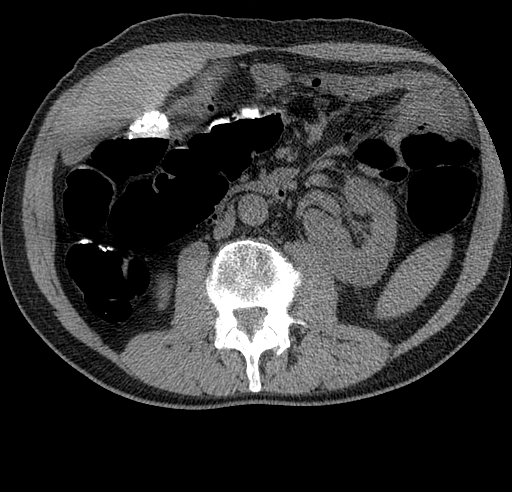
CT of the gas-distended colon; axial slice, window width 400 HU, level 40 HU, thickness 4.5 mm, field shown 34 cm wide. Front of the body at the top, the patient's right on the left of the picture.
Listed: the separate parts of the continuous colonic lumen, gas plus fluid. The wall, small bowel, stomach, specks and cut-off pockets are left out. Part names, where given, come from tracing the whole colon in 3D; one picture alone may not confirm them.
Positions are pixels; a box gives two corners and an outline is an SVG path.
Position: prone (face down), as the fluid layers on the front side.
Level: about 6 cm above the iliac crests. The open lumen of the colon shows in 8 places.
1. Cecum-ascending junction, on the patient's right: x1=64 y1=170 x2=110 y2=231; 2.8 cm wide; no fluid.
2. Ascending colon near the right colic (hepatic) flexure, on the patient's right: outline M85 245L95 246L102 254L116 255V263L127 293L124 296H101L96 311L90 306L85 292L71 273L67 259L74 246Z; 2.8 cm wide; gas-filled; some tagged residue lies along the wall.
3. Cecum near the ascending colon, on the patient's right: outline M145 118L162 119L164 123L162 135L150 138L166 142L157 163L151 169L133 173L118 171L117 173L123 177L118 182L110 174L89 162L102 165L92 155L105 143L141 140L134 134V129Z; 2.2 cm wide; 20% of it is fluid, tagged bright, near 350 HU, up to 14 mm deep, fluid at x1=134 y1=118 x2=164 y2=138.
4. Ascending colon, on the patient's right: x1=104 y1=305 x2=128 y2=320; 0.9 cm wide; filled with gas.
5. Transverse colon, on the patient's right: outline M248 108L255 109L256 121L278 114L281 130L266 148L257 150L253 145L248 152V164L232 179L221 166L215 167L216 176L227 187L212 204L211 211L193 227L163 244L151 246L142 244L137 235L135 243L127 241L110 227L113 209L131 185L149 180L150 189L160 194L159 175L168 181L178 177L163 166L170 153L189 151L193 139L212 133V122L231 119Z; 3.3 cm wide; 5% of it is fluid, tagged bright, near 290 HU, fluid at x1=211 y1=108 x2=255 y2=128.
6. Ascending colon, on the patient's right: x1=131 y1=262 x2=146 y2=293; 1.0 cm wide; gas-filled, no fluid.
7. Transverse colon, on the patient's left: x1=358 y1=142 x2=390 y2=166; 1.4 cm wide; gas only.
8. Descending colon, on the patient's left: x1=409 y1=168 x2=474 y2=231; 3.5 cm wide; gas only.